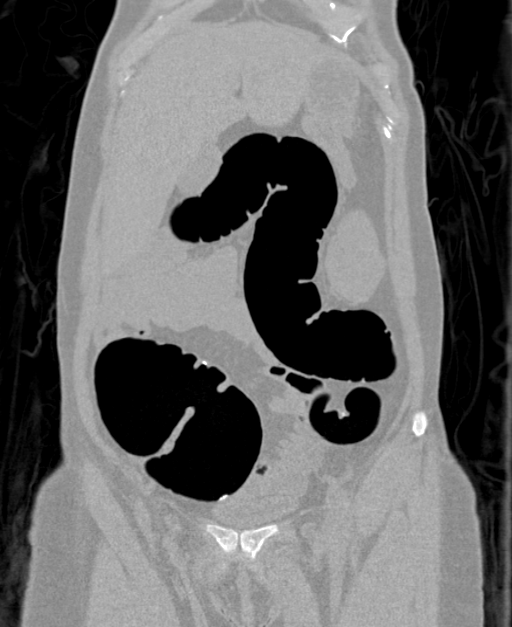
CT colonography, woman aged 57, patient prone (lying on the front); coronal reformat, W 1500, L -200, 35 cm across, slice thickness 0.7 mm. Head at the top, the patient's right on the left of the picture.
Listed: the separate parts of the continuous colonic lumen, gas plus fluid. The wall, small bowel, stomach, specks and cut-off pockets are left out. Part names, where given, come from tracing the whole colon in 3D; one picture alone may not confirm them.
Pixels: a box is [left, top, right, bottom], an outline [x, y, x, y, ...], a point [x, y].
3 separate pieces of colon lumen.
1. Stretch from the ascending colon to the cecum, on the patient's right: [95, 338, 261, 500] (without the non-lumen island at outline [189, 405, 193, 405, 196, 411, 193, 417, 186, 423, 176, 441, 173, 451, 167, 455, 162, 455, 160, 459, 158, 456, 150, 455, 150, 453, 155, 452, 162, 444, 162, 442, 168, 436, 172, 428, 181, 417, 184, 408]); 6.3 cm wide; under 5% fluid, fluid at [193, 358, 212, 369] and [216, 381, 230, 392].
2. Transverse colon, across the midline: outline [256, 133, 277, 143, 301, 138, 325, 154, 336, 201, 315, 239, 314, 273, 296, 281, 314, 284, 320, 302, 304, 322, 332, 310, 372, 312, 389, 332, 394, 366, 386, 377, 339, 379, 297, 370, 281, 362, 259, 334, 245, 296, 246, 260, 257, 220, 286, 184, 272, 187, 267, 181, 257, 210, 247, 208, 247, 219, 218, 239, 192, 241, 173, 231, 175, 209, 200, 198, 231, 147]; 4.6 cm wide; gas only.
3. Sigmoid colon near the descending colon, on the patient's left: outline [362, 387, 372, 391, 379, 401, 376, 424, 372, 431, 360, 440, 344, 444, 328, 440, 320, 434, 310, 420, 314, 401, 325, 395, 327, 399, 322, 412, 337, 412, 337, 418, 341, 420, 350, 414, 345, 405, 347, 395, 355, 388]; 2.1 cm wide; no fluid.